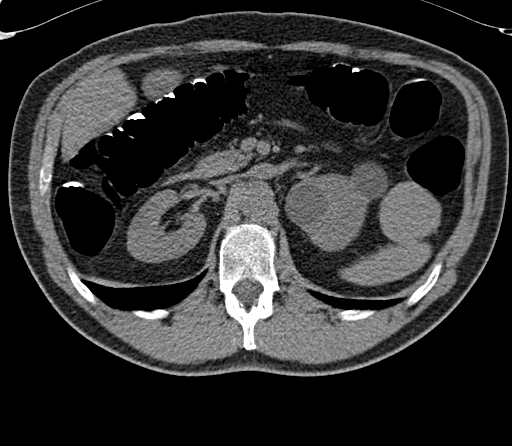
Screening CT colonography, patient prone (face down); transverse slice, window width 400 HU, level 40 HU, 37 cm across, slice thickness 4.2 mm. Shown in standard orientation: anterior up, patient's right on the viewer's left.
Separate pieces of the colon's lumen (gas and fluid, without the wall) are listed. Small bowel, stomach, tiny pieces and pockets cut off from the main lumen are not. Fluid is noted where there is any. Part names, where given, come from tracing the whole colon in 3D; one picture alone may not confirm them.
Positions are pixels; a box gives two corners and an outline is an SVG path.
The slice lies about 12 cm above the iliac crests. 5 separate pieces of colon lumen.
| Part | Side | Place | Width | Content |
| --- | --- | --- | --- | --- |
| ascending colon near the hepatic flexure | on the patient's right | x1=56 y1=187 x2=113 y2=253 | 3.4 cm | gas, with bright residue at its wall |
| transverse colon running into the hepatic flexure | on the patient's right | outline M216 75L225 86L227 77L237 78L243 109L226 121L217 114L221 127L201 141L193 137L192 144L187 143L186 151L170 165L160 162L161 172L150 183L140 185L127 173L135 189L123 192L115 187L110 173L99 162L111 158L101 150L103 138L115 139L117 130L134 140L136 137L124 127L127 122L146 121L143 111L150 104L158 109L159 102L176 99L175 90L183 85H191L195 93L197 83L208 89L207 80Z | 3.4 cm | gas, with bright residue at its wall |
| transverse colon | on the patient's left | x1=309 y1=65 x2=385 y2=124 | 3.4 cm | gas |
| transverse colon | on the patient's left | x1=391 y1=82 x2=439 y2=135 | 3.1 cm | gas |
| descending colon | on the patient's left | x1=408 y1=138 x2=462 y2=192 | 3.3 cm | gas |
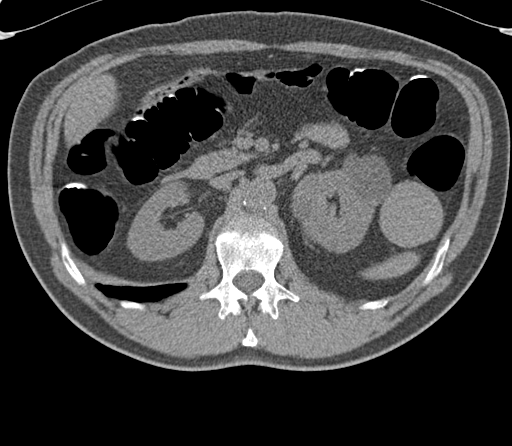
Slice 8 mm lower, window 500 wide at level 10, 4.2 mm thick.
The open lumen of the colon shows in 5 places.
| Part | Side | Place | Width | Content |
| --- | --- | --- | --- | --- |
| ascending colon near the hepatic flexure | on the patient's right | x1=60 y1=189 x2=112 y2=252 | 2.9 cm | gas |
| transverse colon near the hepatic flexure | on the patient's right | outline M181 90L193 91L196 98L201 95L212 100L213 110L220 115V124L201 139L194 138L188 129L189 138L181 137L187 147L177 152L171 164L161 167L151 154L148 156L156 168L155 174L138 182L129 179L121 161V144L135 143L137 139L128 133V126L137 121L148 124L147 111L155 108L160 112L158 105H163L166 98L178 102L177 93Z | 2.8 cm | gas |
| transverse colon | on the patient's left | x1=328 y1=69 x2=396 y2=127 | 3.1 cm | gas, with bright residue at its wall |
| transverse colon | on the patient's left | x1=393 y1=79 x2=437 y2=135 | 2.8 cm | gas, with bright residue at its wall |
| descending colon | on the patient's left | x1=409 y1=137 x2=463 y2=188 | 3.1 cm | gas |
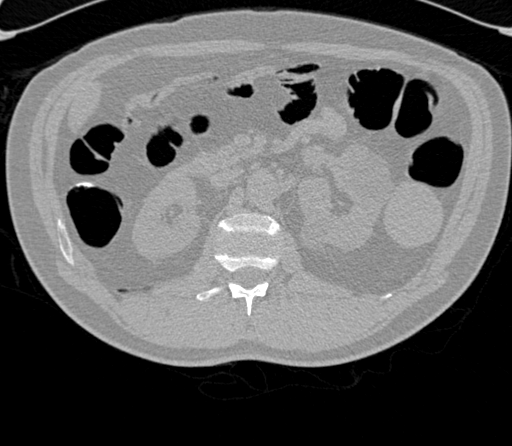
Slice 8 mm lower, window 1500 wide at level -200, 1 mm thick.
Colon lumen: 6 pieces.
| Part | Side | Place | Width | Content |
| --- | --- | --- | --- | --- |
| ascending colon | on the patient's right | x1=67 y1=187 x2=120 y2=246 | 3.3 cm | gas-filled; some tagged residue lies along the wall |
| transverse colon near the hepatic flexure | on the patient's right | outline M168 127L180 136V144L176 145L169 140L168 144L174 150L172 159L166 164L155 165L148 157L147 145L153 136L158 135L160 132L163 133L164 129Z | 1.8 cm | gas |
| transverse colon | on the patient's right | x1=191 y1=116 x2=207 y2=132 | 1.0 cm | gas |
| transverse colon | on the patient's left | x1=349 y1=69 x2=402 y2=129 | 2.9 cm | gas |
| transverse colon | on the patient's left | outline M413 80L425 82L434 91L436 101H434L435 98L431 92L424 91L427 99V110L431 116L430 123L418 133L403 136L397 131L395 123L407 84Z | 2.2 cm | gas |
| descending colon | on the patient's left | x1=409 y1=137 x2=462 y2=186 | 3.3 cm | gas |